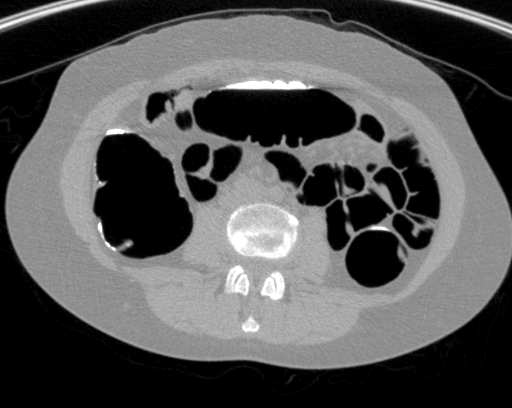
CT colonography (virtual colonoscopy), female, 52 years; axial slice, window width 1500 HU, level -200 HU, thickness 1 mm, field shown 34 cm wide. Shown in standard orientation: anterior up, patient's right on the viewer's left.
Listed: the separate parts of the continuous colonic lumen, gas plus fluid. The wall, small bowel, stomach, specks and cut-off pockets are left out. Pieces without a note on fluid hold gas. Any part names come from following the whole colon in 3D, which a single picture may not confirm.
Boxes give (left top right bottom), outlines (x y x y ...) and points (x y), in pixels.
Position: prone (lying on the front), as the fluid layers on the anterior side.
The slice lies about 2 cm above the iliac crests. The open lumen of the colon shows in 4 places.
1. Cecum near the ascending colon, on the patient's right: (94 128 191 257); 5.0 cm wide; under 5% fluid, contrast-tagged, about 940 HU, up to 6 mm deep, fluid at (106 128 132 136).
2. Transverse colon, on the patient's right: (176 113 190 127); 0.8 cm wide.
3. Transverse colon, across the midline: (194 80 354 146); 3.8 cm wide; about 10% fluid, contrast-tagged, about 950 HU, up to 8 mm deep, fluid at (221 80 314 91).
4. Descending colon, on the patient's left: (346 231 403 286); 3.3 cm wide; gas-filled; some tagged residue lies along the wall.